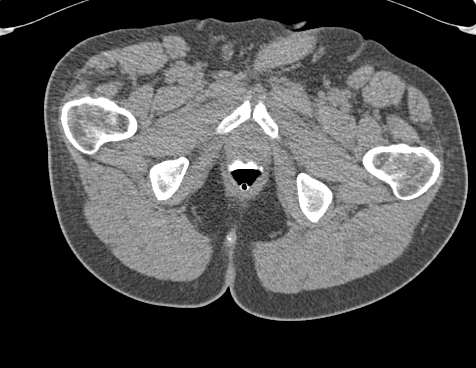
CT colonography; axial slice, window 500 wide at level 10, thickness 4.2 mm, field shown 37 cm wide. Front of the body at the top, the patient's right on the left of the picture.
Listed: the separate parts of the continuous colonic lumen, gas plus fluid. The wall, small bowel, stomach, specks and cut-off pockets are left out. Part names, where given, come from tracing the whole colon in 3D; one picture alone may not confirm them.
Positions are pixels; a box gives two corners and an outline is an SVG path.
Patient prone: fluid settles along the anterior wall.
The slice lies about 17 cm below the iliac crests. Colon lumen: one piece.
Rectum, near the midline, at x1=232 y1=161 x2=257 y2=183: 1.4 cm wide, fluid fills about 45%, tagged bright, near 890 HU, up to 9 mm deep, fluid at x1=232 y1=161 x2=257 y2=171.